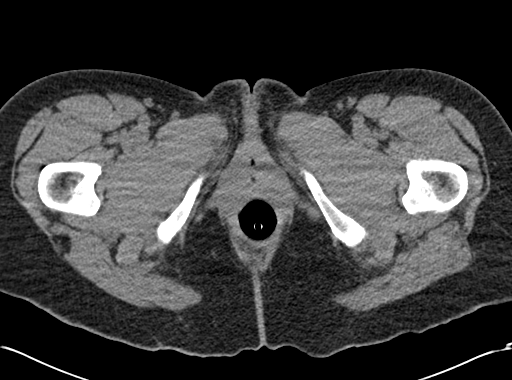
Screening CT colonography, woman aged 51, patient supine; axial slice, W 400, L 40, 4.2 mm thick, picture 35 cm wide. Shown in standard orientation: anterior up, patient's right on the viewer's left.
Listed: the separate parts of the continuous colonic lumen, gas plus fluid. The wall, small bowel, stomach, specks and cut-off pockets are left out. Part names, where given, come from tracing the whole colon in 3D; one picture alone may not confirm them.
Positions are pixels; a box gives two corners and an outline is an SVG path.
Level: about 22 cm below the top of the iliac crests. One piece of colon lumen.
1. Rectum, near the midline: x1=241 y1=203 x2=274 y2=234; 1.1 cm wide; no fluid.